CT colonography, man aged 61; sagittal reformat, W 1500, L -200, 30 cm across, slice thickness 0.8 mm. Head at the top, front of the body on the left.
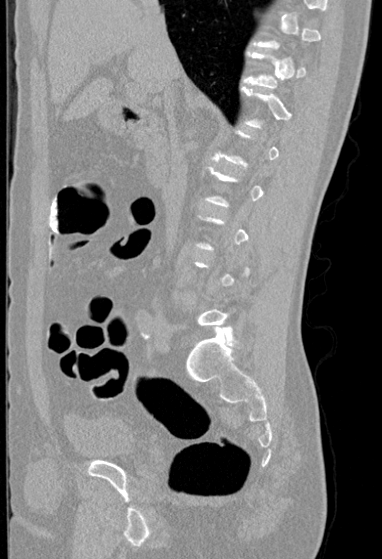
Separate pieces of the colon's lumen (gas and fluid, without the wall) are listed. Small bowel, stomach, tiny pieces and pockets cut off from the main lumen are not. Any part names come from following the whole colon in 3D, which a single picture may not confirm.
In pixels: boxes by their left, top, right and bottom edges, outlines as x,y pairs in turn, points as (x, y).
Position: prone, as the fluid layers on the anterior side.
The plane lies 3 cm right of the midline. 4 separate pieces of colon lumen.
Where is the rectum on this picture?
(l=169, t=439, r=249, b=495), 4.1 cm wide, gas-filled, no fluid.
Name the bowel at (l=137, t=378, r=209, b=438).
Upper rectum or lowest sigmoid colon, 3.1 cm wide, gas-filled, no fluid.
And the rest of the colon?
Transverse colon, (l=49, t=186, r=108, b=233), 3.0 cm wide, 15% of it is fluid, contrast-tagged, about 590 HU, up to 9 mm deep, fluid at (l=49, t=198, r=60, b=232).
Sigmoid colon, (l=108, t=319, r=126, b=344), 1.4 cm wide, gas only.